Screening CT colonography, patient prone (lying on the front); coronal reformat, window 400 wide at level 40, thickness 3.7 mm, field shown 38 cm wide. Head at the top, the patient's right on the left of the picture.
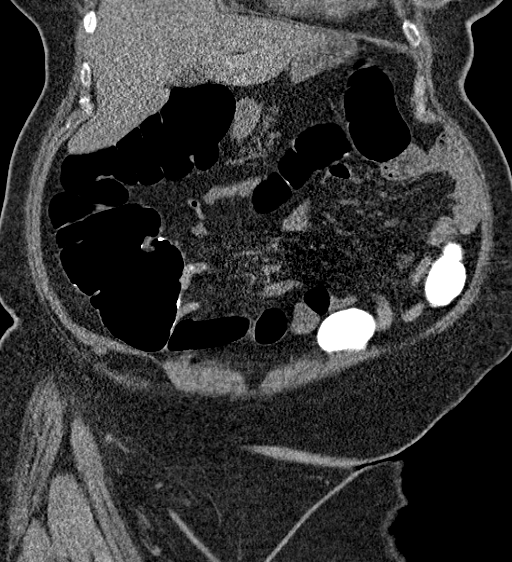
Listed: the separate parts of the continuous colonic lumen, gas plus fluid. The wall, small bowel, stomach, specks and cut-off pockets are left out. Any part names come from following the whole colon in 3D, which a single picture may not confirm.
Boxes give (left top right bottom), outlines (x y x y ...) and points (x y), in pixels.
8 separate pieces of colon lumen.
1. Colonic loop, on the patient's right: outline (60 195 73 196 77 198 77 201 84 203 89 207 79 215 68 219 57 226 53 221 51 206 55 198); 1.9 cm wide; gas only.
2. Colonic loop, on the patient's right: outline (126 206 152 210 158 219 156 233 143 234 138 246 140 255 153 256 158 249 156 241 167 242 177 250 182 264 176 278 175 311 167 338 153 350 118 337 104 322 101 309 93 304 92 299 102 290 86 292 66 270 63 251 81 245 87 236 62 245 57 236 93 216); 5.5 cm wide; gas, with bright residue at its wall.
3. Colonic loop, on the patient's right: outline (205 85 226 88 234 102 229 124 215 143 216 158 208 166 200 167 197 153 190 151 185 158 191 167 177 177 167 176 160 163 157 167 161 177 148 182 140 180 137 169 133 170 133 182 111 172 97 174 92 183 112 180 125 192 124 200 114 204 93 200 77 188 66 186 64 164 69 157 113 148 119 152 118 143 136 129 143 141 145 121 157 114 159 125 165 124 162 109 172 91 189 91); 4.5 cm wide; gas-filled, no fluid.
4. Colonic loop, on the patient's left: outline (275 176 277 176 283 181 287 188 287 193 284 194 282 199 278 199 272 206 266 209 259 208 255 203 256 192 264 184 269 184 271 182 271 178); 1.6 cm wide; no fluid.
5. Colonic loop, on the patient's left: outline (330 126 337 128 346 149 319 166 308 168 304 163 303 166 307 173 301 181 294 185 282 174 281 164 290 151 303 164 301 154 296 148 296 141 310 129 317 127 328 129); 2.7 cm wide; gas-filled, no fluid.
6. Colonic loop, on the patient's left: (318 309 374 350); 2.5 cm wide; filled with fluid, tagged bright, near 930 HU.
7. Colonic loop, on the patient's left: (346 69 408 160); 3.8 cm wide; filled with gas.
8. Colonic loop, on the patient's left: (425 245 465 304); 2.6 cm wide; fluid-filled, almost no gas, tagged bright, near 1360 HU.